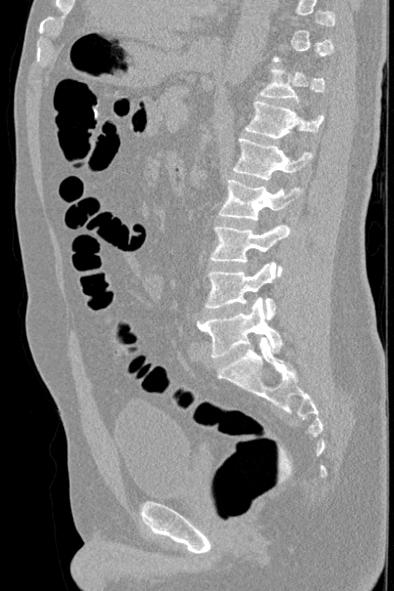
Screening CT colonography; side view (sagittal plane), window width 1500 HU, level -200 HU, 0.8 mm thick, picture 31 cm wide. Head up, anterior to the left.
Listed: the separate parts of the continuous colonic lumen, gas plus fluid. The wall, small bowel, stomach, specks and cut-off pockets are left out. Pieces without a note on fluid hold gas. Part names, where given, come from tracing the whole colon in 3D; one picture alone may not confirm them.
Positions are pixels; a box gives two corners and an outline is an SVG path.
Patient supine: fluid settles along the back wall.
The plane lies 2 cm left of the midline. 10 separate pieces of colon lumen.
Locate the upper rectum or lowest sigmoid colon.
Sigmoid colon near the rectum, x1=137 y1=365 x2=149 y2=377, 0.5 cm wide; x1=142 y1=367 x2=168 y2=391, 1.5 cm wide; x1=176 y1=391 x2=192 y2=407, 0.9 cm wide; rectum near the sigmoid colon, outline M205 403L222 412L236 411L242 413L255 421L262 428L261 433L231 434L219 430L218 422L213 424L198 422L194 418V415L198 407Z, 1.7 cm wide.
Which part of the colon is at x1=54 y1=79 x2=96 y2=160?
Transverse colon, 3.0 cm wide, gas, with bright residue at its wall.
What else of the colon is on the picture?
Sigmoid colon, x1=73 y1=236 x2=100 y2=269, 1.6 cm wide.
Sigmoid colon, outline M102 273L103 280L107 284L104 291L111 292L112 296L110 301L105 306L95 309L88 304V302L93 297L83 291L81 278L93 275H101Z, 1.6 cm wide.
Sigmoid colon, x1=119 y1=326 x2=135 y2=343, 0.8 cm wide.
Sigmoid colon, x1=129 y1=356 x2=144 y2=372, 0.7 cm wide.
Rectum, outline M262 438L272 440L275 446L285 450L292 474L281 487L272 486L253 498L245 511L221 516L213 492L218 469L237 451L239 442Z, 4.0 cm wide, about 15% fluid, tagged bright, near 250 HU, up to 15 mm deep, fluid at x1=274 y1=445 x2=292 y2=487.